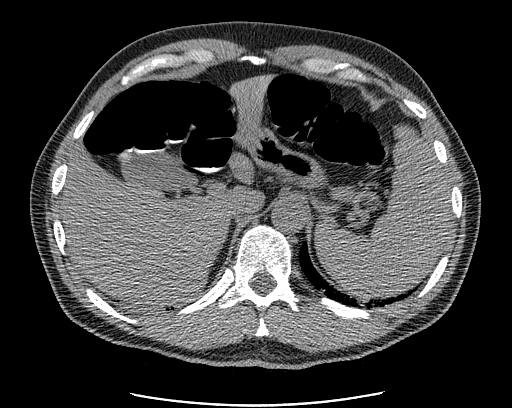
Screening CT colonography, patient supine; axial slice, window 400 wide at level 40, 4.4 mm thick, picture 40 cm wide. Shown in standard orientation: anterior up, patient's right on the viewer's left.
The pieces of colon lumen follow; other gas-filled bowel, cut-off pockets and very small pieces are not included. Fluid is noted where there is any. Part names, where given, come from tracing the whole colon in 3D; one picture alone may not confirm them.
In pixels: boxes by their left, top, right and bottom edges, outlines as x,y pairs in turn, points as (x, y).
Height: about 20 cm above the iliac crests. 4 separate pieces of colon lumen.
Loop of colon, on the patient's right, at (l=85, t=82, r=233, b=152): 4.5 cm wide, gas-filled; some tagged residue lies along the wall. Loop of colon, on the patient's right, at (l=183, t=139, r=230, b=166): 2.0 cm wide, gas, with bright residue at its wall. Loop of colon, near the midline, at (l=268, t=76, r=328, b=124): 3.4 cm wide. Loop of colon, on the patient's left, at outline (332,104,341,109,333,121,334,124,337,124,344,114,354,114,360,118,357,129,360,130,365,124,363,130,372,130,376,135,376,142,365,161,356,164,349,159,327,159,314,146,321,137,320,134,311,140,309,138,316,128,318,117): 2.9 cm wide.
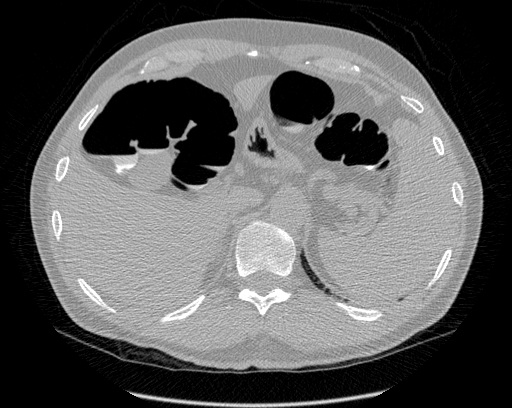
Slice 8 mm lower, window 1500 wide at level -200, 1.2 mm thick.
Colon lumen: 3 pieces.
Loop of colon, on the patient's right, at outline (176,78,188,78,220,94,235,117,236,127,227,133,234,143,229,161,223,165,199,165,215,172,213,176,194,184,172,172,181,152,176,144,186,140,197,125,192,119,177,137,172,137,165,125,165,147,141,147,136,138,131,138,128,145,134,148,137,158,129,169,117,170,110,160,93,157,87,151,83,144,85,134,117,92,143,81): 4.3 cm wide, fluid fills about 5%, tagged (220 HU), up to 15 mm deep, fluid at (l=92, t=152, r=137, b=170). Loop of colon, on the patient's left, at (l=270, t=71, r=333, b=123): 3.7 cm wide. Loop of colon, on the patient's left, at (l=315, t=113, r=387, b=165): 2.6 cm wide, gas-filled; some tagged residue lies along the wall.
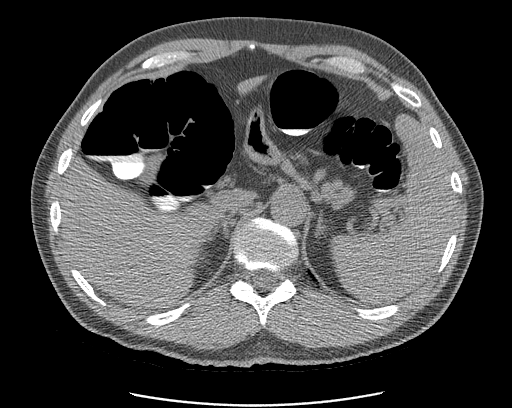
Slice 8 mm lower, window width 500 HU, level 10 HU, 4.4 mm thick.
4 separate pieces of colon lumen.
Loop of colon, on the patient's right, at outline (183,72,197,75,214,89,232,123,231,156,212,183,193,181,202,190,183,200,159,181,168,150,175,155,181,151,172,143,176,138,184,139,189,125,197,122,190,115,177,133,171,132,169,120,165,121,167,139,160,147,142,146,141,136,135,131,131,133,136,147,130,150,129,178,120,178,107,161,90,160,83,155,82,144,89,128,114,92,139,81,147,80,150,87,159,79,166,84,169,77): 3.8 cm wide, 5% of it is fluid, tagged (380 HU), fluid at (l=83, t=152, r=131, b=178) and (l=180, t=194, r=191, b=200). Loop of colon, on the patient's right, at (l=151, t=187, r=164, b=201): 0.8 cm wide, about 35% fluid, up to 5 mm deep, fluid at (l=154, t=195, r=161, b=201). Loop of colon, on the patient's left, at (l=271, t=72, r=326, b=135): 3.9 cm wide, about 5% fluid, tagged (480 HU), up to 7 mm deep, fluid at (l=281, t=127, r=310, b=135). Loop of colon, on the patient's left, at outline (347,119,352,119,352,123,342,131,342,135,351,129,350,135,353,135,356,123,361,119,367,119,374,124,369,134,373,134,379,126,389,132,390,141,385,143,384,147,388,149,395,145,398,148,393,156,398,166,396,184,390,187,374,185,375,179,385,174,387,168,372,173,372,164,368,161,356,163,353,156,348,162,343,161,341,152,345,147,344,143,340,144,338,149,326,149,327,141,335,134,336,124): 2.3 cm wide.